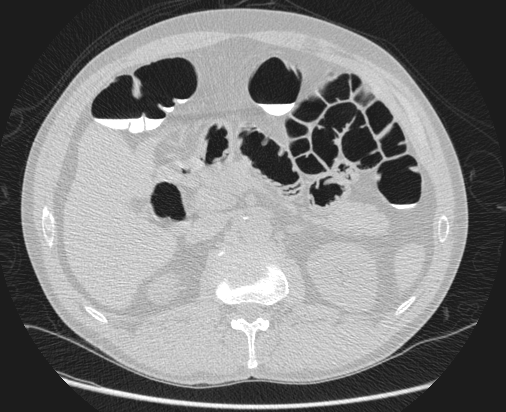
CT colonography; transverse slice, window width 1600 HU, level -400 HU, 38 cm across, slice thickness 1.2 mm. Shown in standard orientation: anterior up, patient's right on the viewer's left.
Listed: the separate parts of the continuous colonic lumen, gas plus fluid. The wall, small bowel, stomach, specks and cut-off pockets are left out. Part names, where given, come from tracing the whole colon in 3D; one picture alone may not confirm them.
In pixels: boxes by their left, top, right and bottom edges, outlines as x,y pairs in turn, points as (x, y).
The fluid lies against the back wall of the bowel, so the patient is supine.
Height: about 10 cm above the iliac crests. The open lumen of the colon shows in 3 places.
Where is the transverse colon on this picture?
On the patient's right, outline (175,58,191,65,195,88,184,102,178,102,176,97,169,106,158,102,156,106,164,116,156,127,133,132,95,120,94,100,118,77,130,76,131,95,138,100,143,95,143,85,135,72,152,63), 3.0 cm wide, fluid fills about 15%, tagged (1180 HU), up to 13 mm deep, fluid at (l=95, t=116, r=162, b=132); near the midline, (l=249, t=58, r=300, b=114), 3.3 cm wide, fluid fills about 15%, tagged (1300 HU), up to 10 mm deep, fluid at (l=258, t=102, r=292, b=114).
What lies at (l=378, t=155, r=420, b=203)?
Descending colon near the left colic (splenic) flexure, 2.6 cm wide, gas-filled; some tagged residue lies along the wall.
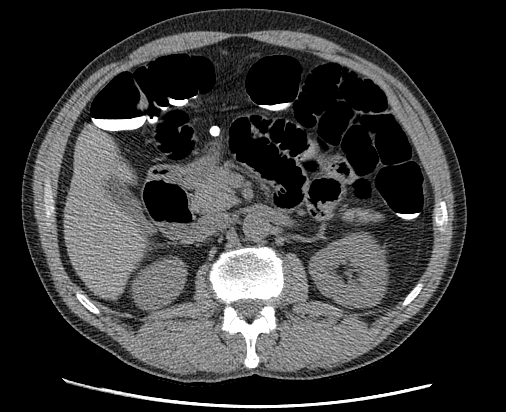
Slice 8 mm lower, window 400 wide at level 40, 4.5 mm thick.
The open lumen of the colon shows in 5 places.
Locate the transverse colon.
On the patient's right, outline (122,73,130,75,127,78,129,85,138,94,133,110,138,117,144,119,135,128,105,129,93,121,92,105,97,96), 3.0 cm wide, about 25% fluid, tagged (1210 HU), up to 12 mm deep, fluid at (l=93, t=115, r=144, b=130); on the patient's right, (l=135, t=55, r=195, b=105), 2.9 cm wide, fluid fills about 5%, contrast-tagged, about 1260 HU, up to 7 mm deep, fluid at (l=170, t=97, r=187, b=105); on the patient's right, (l=195, t=59, r=213, b=90), 1.2 cm wide, filled with gas; near the midline, (l=247, t=56, r=299, b=109), 3.5 cm wide, fluid fills about 5%, contrast-tagged, about 450 HU, up to 6 mm deep, fluid at (l=259, t=102, r=288, b=109).
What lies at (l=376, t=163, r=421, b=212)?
Descending colon near the left colic (splenic) flexure, 2.8 cm wide, gas-filled; some tagged residue lies along the wall.
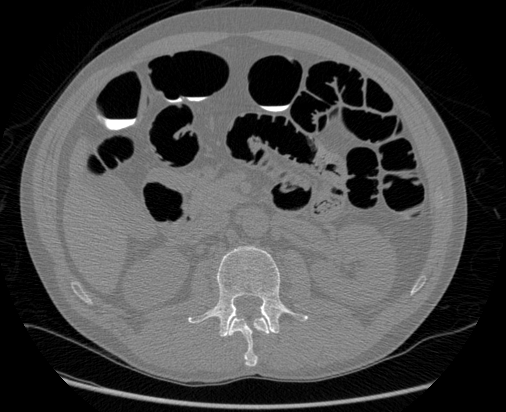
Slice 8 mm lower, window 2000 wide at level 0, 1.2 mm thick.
The open lumen of the colon shows in 6 places.
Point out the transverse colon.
On the patient's right, (l=97, t=72, r=140, b=129), 2.8 cm wide, 20% of it is fluid, contrast-tagged, about 1280 HU, up to 12 mm deep, fluid at (l=99, t=114, r=139, b=129); on the patient's right, (l=149, t=51, r=228, b=102), 3.6 cm wide, about 5% fluid, tagged bright, near 830 HU, up to 5 mm deep, fluid at (l=172, t=95, r=206, b=101); near the midline, (l=248, t=56, r=301, b=111), 3.5 cm wide, 5% of it is fluid, contrast-tagged, about 1290 HU, up to 6 mm deep, fluid at (l=261, t=104, r=288, b=111).
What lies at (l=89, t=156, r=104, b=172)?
Hepatic flexure, 0.8 cm wide, gas only.
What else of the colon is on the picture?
Hepatic flexure, on the patient's right, (l=98, t=137, r=132, b=167), 1.4 cm wide, no fluid.
Descending colon near the left colic (splenic) flexure, on the patient's left, (l=383, t=175, r=423, b=210), 2.1 cm wide, gas-filled, no fluid.